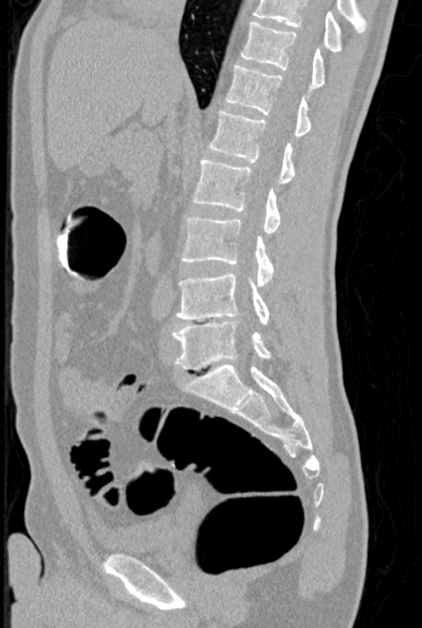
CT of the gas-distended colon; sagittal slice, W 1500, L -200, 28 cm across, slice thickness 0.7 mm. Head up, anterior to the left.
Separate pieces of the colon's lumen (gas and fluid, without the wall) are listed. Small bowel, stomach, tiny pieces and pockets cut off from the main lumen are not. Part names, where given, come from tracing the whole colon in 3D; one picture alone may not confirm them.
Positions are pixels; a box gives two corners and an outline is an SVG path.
The fluid lies against the anterior wall of the bowel, so the patient is prone (lying on the front).
The plane lies in the midline. The open lumen of the colon shows in 7 places.
1. Transverse colon: x1=57 y1=206 x2=125 y2=276; 3.5 cm wide; fluid fills about 15%, contrast-tagged, about 1130 HU, up to 10 mm deep, fluid at x1=57 y1=216 x2=71 y2=271.
2. Sigmoid colon: outline M87 440H106L109 442L106 449L107 456L99 459L101 463L107 462L108 464L98 468L93 474L101 476L110 473L112 479L92 495L91 488L86 485L91 476L84 474L80 478V470L76 469L77 465L71 459L72 447H79L82 442Z; 1.7 cm wide; filled with gas.
3. Sigmoid colon: x1=105 y1=488 x2=117 y2=504; 0.8 cm wide; gas only.
4. Sigmoid colon: x1=126 y1=469 x2=173 y2=514; 2.4 cm wide; gas only.
5. Sigmoid colon: x1=140 y1=408 x2=160 y2=440; 1.1 cm wide; gas-filled, no fluid.
6. Sigmoid colon near the rectum: outline M176 408L193 409L200 420L206 415L225 419L248 432L290 471L295 489L221 492L205 475L212 468L210 465L200 472L195 470V462L178 469L176 460L168 459L158 448L166 419Z; 3.7 cm wide; no fluid.
7. Rectum: x1=197 y1=496 x2=303 y2=574; 4.6 cm wide; filled with gas.